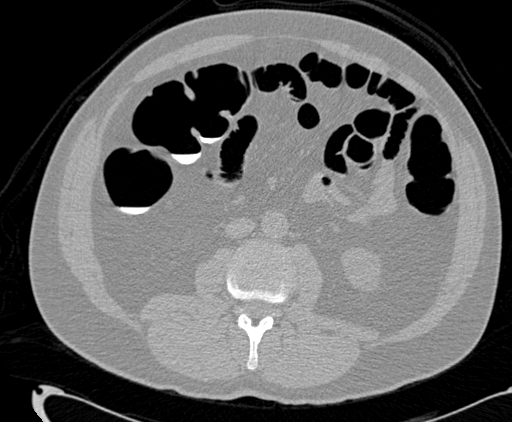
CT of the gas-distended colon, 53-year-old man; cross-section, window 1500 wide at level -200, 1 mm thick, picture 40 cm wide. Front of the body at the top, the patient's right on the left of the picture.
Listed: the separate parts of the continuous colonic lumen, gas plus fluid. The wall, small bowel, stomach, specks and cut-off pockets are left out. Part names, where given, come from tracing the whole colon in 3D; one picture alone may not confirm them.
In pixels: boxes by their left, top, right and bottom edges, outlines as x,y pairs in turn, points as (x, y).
The fluid lies against the posterior wall of the bowel, so the patient is supine (lying on the back).
The slice lies about 7 cm above the iliac crests. The open lumen of the colon shows in 3 places.
Ascending colon, on the patient's right, at (l=104, t=148, r=171, b=213): 4.4 cm wide, fluid fills about 5%, tagged (800 HU), up to 6 mm deep, fluid at (l=118, t=206, r=149, b=213). Transverse colon, on the patient's right, at outline (219,64,236,68,237,79,246,89,245,74,248,94,233,114,227,108,217,112,228,124,216,141,202,141,201,133,190,127,189,132,200,147,200,154,193,161,183,163,163,145,144,143,136,136,134,114,144,99,153,95,154,88,176,81,182,84,185,96,194,101,196,95,185,75,190,72,197,79,199,69): 4.1 cm wide, fluid fills about 5%, tagged bright, near 1120 HU, up to 9 mm deep, fluid at (l=201, t=136, r=219, b=142) and (l=172, t=152, r=200, b=163). Descending colon, on the patient's left, at (l=406, t=115, r=453, b=214): 3.2 cm wide, filled with gas.